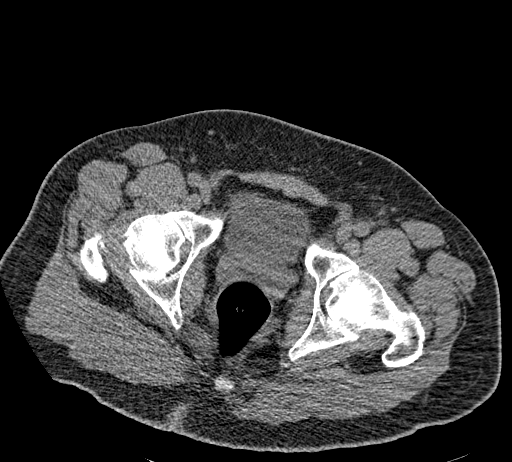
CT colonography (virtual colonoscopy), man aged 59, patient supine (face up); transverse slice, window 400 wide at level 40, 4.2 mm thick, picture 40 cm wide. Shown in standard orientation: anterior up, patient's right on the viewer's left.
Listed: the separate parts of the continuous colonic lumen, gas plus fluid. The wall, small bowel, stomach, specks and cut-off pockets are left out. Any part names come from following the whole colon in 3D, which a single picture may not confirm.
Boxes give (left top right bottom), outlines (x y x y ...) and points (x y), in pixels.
The slice lies about 14 cm below the top of the iliac crests. The open lumen of the colon shows in one place.
1. Rectum, near the midline: outline (234 285 245 285 256 289 267 302 269 309 264 319 241 344 229 352 224 345 218 303 222 294); 3.6 cm wide; gas-filled, no fluid.